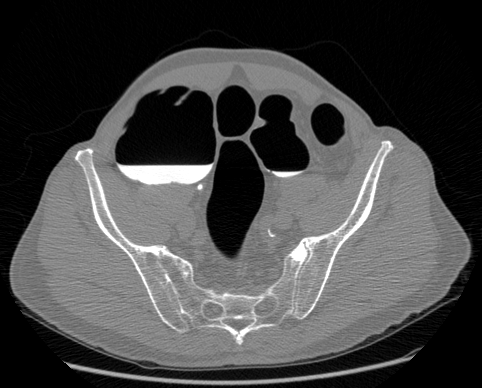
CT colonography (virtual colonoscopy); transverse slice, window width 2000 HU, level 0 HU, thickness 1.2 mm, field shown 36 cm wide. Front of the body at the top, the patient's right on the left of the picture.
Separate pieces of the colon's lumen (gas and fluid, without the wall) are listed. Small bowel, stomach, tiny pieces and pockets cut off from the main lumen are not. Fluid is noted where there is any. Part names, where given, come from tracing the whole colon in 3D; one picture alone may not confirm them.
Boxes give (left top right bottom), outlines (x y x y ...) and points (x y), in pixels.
Position: supine (lying on the back), as the fluid layers on the back side.
Level: about 8 cm below the iliac crests. 5 separate pieces of colon lumen.
1. Cecum, on the patient's right: (116 86 215 185); 5.9 cm wide; fluid fills about 20%, contrast-tagged, about 1070 HU, up to 19 mm deep, fluid at (118 161 212 185).
2. Upper rectum or lowest sigmoid colon, near the midline: (207 140 263 254); 3.7 cm wide.
3. Sigmoid colon, near the midline: (217 86 254 135); 2.8 cm wide.
4. Sigmoid colon, on the patient's left: outline (272 95 282 96 290 102 288 120 293 124 294 134 308 154 306 166 295 175 278 176 272 173 250 139 254 130 267 124 259 111 262 102); 3.2 cm wide; about 5% fluid, contrast-tagged, about 940 HU, up to 6 mm deep, fluid at (270 169 302 176).
5. Sigmoid colon, on the patient's left: (311 104 343 144); 2.3 cm wide.